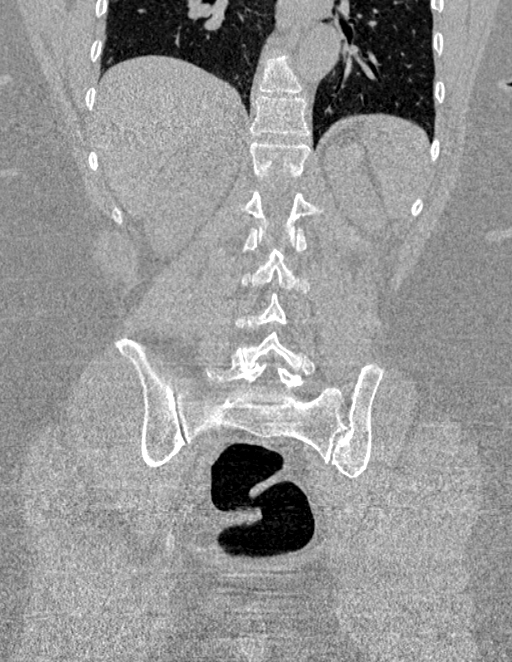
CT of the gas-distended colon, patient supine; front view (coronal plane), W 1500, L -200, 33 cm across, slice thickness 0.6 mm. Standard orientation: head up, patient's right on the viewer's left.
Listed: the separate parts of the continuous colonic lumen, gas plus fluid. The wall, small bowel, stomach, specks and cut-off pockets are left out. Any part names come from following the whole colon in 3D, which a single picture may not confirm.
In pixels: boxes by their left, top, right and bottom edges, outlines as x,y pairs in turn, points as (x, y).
One piece of colon lumen.
1. Loop of colon, across the midline: outline (238,443,260,446,278,453,282,460,279,469,250,487,247,495,251,504,270,487,285,482,291,482,306,497,313,530,302,547,262,555,235,554,230,552,231,545,221,544,219,538,225,530,236,526,248,528,261,523,263,518,260,505,247,505,244,501,244,505,223,510,212,500,212,466,221,453); 3.2 cm wide; filled with gas.